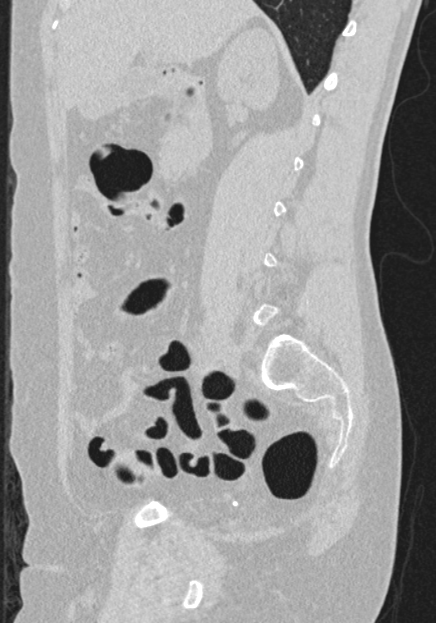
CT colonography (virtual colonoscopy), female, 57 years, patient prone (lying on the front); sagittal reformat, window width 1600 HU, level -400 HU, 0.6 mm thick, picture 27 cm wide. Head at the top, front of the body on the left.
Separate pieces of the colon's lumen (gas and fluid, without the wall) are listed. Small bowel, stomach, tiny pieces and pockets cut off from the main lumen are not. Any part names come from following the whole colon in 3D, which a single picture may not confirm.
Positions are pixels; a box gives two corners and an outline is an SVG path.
The plane lies 3 cm right of the midline. Colon lumen: 3 pieces.
Transverse colon at x1=90 y1=145 x2=151 y2=199: 2.6 cm wide, gas only. Sigmoid colon at x1=246 y1=402 x2=266 y2=419: 0.9 cm wide, gas-filled, no fluid. Rectosigmoid region at x1=263 y1=432 x2=315 y2=498: 3.1 cm wide, gas only.